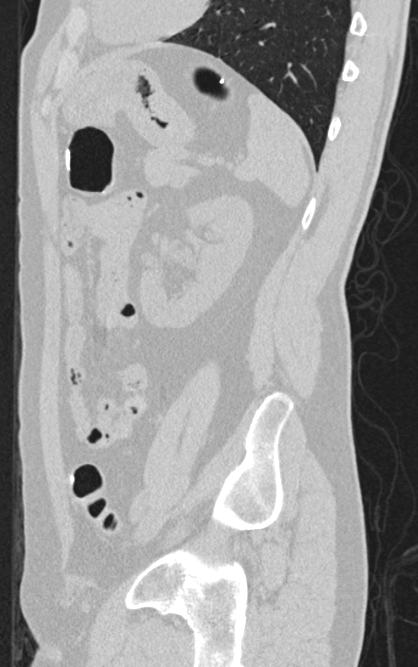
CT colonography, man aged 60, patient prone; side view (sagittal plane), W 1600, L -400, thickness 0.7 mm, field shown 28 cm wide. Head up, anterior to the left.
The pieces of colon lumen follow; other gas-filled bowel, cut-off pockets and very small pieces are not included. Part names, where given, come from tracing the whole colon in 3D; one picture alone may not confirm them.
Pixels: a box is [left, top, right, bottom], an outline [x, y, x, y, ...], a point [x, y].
The plane lies 5 cm left of the midline. 4 separate pieces of colon lumen.
1. Transverse colon: [65, 128, 112, 191]; 3.0 cm wide; about 5% fluid, tagged bright, near 720 HU, up to 4 mm deep, fluid at [65, 146, 70, 169].
2. Sigmoid colon: [70, 465, 100, 496]; 1.7 cm wide; 5% of it is fluid, contrast-tagged, about 510 HU, up to 3 mm deep, fluid at [70, 474, 74, 484].
3. Sigmoid colon: [89, 499, 104, 515]; 0.7 cm wide; gas only.
4. Descending colon running into the splenic flexure: [196, 69, 223, 95]; 1.4 cm wide; no fluid.